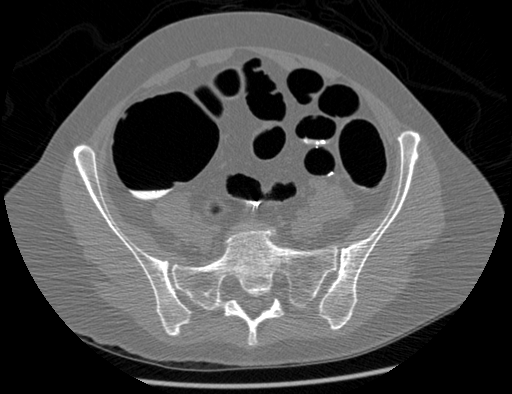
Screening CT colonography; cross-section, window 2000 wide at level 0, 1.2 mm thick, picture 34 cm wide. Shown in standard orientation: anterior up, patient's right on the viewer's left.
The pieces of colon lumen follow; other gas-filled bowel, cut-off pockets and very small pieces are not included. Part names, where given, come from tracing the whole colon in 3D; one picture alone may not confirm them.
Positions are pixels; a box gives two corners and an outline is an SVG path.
The fluid lies against the back wall of the bowel, so the patient is supine.
Height: about 4 cm below the iliac crests. 4 separate pieces of colon lumen.
1. Ascending colon near the cecum, on the patient's right: x1=113 y1=92 x2=218 y2=198; 5.8 cm wide; 5% of it is fluid, tagged (990 HU), up to 7 mm deep, fluid at x1=130 y1=188 x2=169 y2=198.
2. Cecum, on the patient's right: outline M202 88L208 89L219 102L221 109L218 115L213 113L197 96L195 92Z; 0.9 cm wide; gas only.
3. Transverse colon, near the midline: x1=215 y1=70 x2=238 y2=95; 1.4 cm wide; no fluid.
4. Junction of the sigmoid and descending colon, on the patient's left: x1=339 y1=120 x2=385 y2=186; 2.9 cm wide; filled with gas.